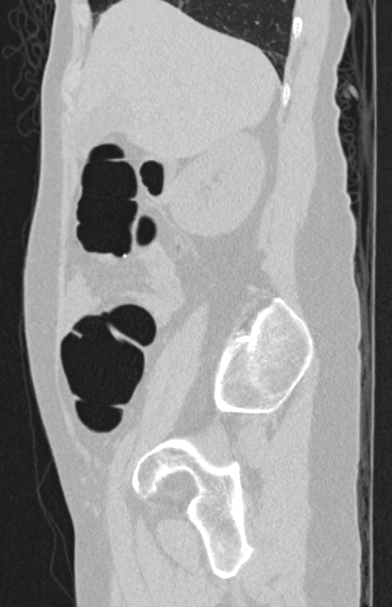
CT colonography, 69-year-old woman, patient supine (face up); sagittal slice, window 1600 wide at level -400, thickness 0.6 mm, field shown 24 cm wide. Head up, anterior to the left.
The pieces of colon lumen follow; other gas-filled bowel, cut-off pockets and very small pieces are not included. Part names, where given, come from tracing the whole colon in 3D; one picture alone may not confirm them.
Positions are pixels; a box gives two corners and an outline is an SVG path.
The plane lies 6 cm right of the midline. The open lumen of the colon shows in 3 places.
| Part | Place | Width | Content |
| --- | --- | --- | --- |
| ascending colon | outline M124 305L145 310L153 320L154 335L142 345L113 324H106L116 341L127 342L142 353L143 363L129 399L110 405L120 410L117 424L108 431H96L82 422L78 414L76 402L82 398L71 390L61 355L62 342L69 333L78 338L83 336L74 327L86 316L109 314Z | 4.2 cm | gas-filled, no fluid |
| transverse colon near the right colic (hepatic) flexure | x1=77 y1=145 x2=136 y2=255 | 3.4 cm | gas-filled, no fluid |
| right colic (hepatic) flexure | x1=137 y1=218 x2=154 y2=244 | 1.1 cm | no fluid |